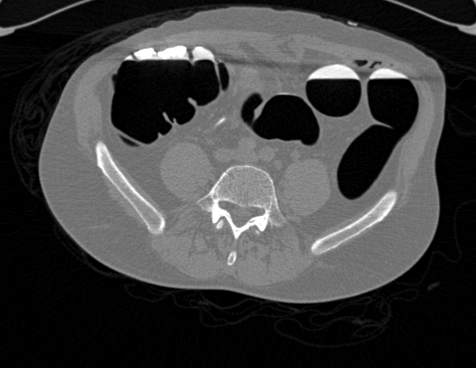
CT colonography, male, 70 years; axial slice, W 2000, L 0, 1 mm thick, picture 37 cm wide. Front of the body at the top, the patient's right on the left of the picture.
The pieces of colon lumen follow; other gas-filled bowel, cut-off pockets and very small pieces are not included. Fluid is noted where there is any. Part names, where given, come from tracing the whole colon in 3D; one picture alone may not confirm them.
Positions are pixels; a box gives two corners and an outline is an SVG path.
The fluid lies against the front wall of the bowel, so the patient is prone (lying on the front).
Height: about 1 cm below the iliac crests. 6 separate pieces of colon lumen.
1. Loop of colon, on the patient's right: x1=111 y1=46 x2=218 y2=142; 5.1 cm wide; about 15% fluid, tagged bright, near 1130 HU, up to 15 mm deep, fluid at x1=125 y1=46 x2=214 y2=64.
2. Loop of colon, near the midline: x1=219 y1=64 x2=227 y2=88; 0.6 cm wide.
3. Loop of colon, near the midline: outline M253 95H258L261 101L253 109L251 122L249 124L244 120L242 116V110L244 104Z; 0.9 cm wide.
4. Loop of colon, on the patient's left: x1=252 y1=95 x2=318 y2=144; 3.4 cm wide.
5. Loop of colon, on the patient's left: x1=306 y1=64 x2=360 y2=115; 3.9 cm wide; 25% of it is fluid, tagged (890 HU), up to 13 mm deep, fluid at x1=309 y1=64 x2=359 y2=80.
6. Loop of colon, on the patient's left: outline M378 68L405 75L415 91L417 109L376 177L363 192L350 198L343 194L338 183V168L344 154L370 127L393 128L371 112L368 83Z; 3.7 cm wide; about 5% fluid, tagged (860 HU), up to 10 mm deep, fluid at x1=369 y1=68 x2=406 y2=80.